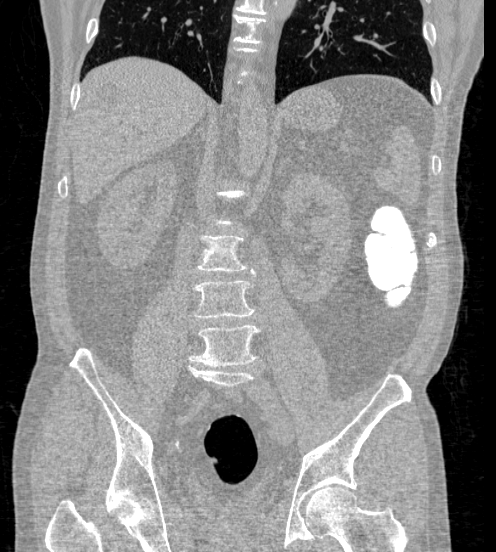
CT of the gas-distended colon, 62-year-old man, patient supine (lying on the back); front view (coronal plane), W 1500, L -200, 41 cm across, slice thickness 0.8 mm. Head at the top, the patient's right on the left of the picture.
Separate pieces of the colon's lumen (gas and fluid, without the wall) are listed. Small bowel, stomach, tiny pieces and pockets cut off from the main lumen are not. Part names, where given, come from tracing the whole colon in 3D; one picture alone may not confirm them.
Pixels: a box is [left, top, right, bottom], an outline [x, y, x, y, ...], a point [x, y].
Colon lumen: 2 pieces.
| Part | Side | Place | Width | Content |
| --- | --- | --- | --- | --- |
| rectum near the sigmoid colon | near the midline | [204, 416, 256, 483] | 3.7 cm | gas only |
| descending colon | on the patient's left | [365, 207, 417, 305] | 3.8 cm | fluid-filled, almost no gas, tagged bright, near 980 HU |